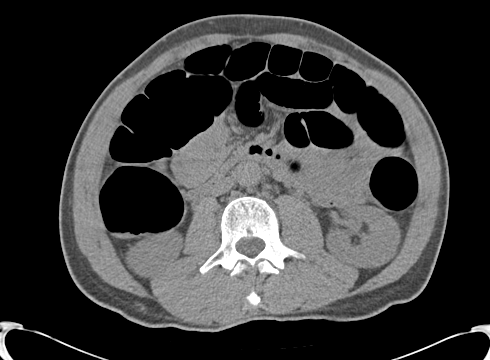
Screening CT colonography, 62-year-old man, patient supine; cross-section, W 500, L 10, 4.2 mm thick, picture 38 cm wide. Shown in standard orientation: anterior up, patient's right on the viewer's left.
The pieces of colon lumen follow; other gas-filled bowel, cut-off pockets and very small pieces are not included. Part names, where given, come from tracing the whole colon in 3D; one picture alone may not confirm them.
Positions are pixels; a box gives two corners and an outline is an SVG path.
Level: about 5 cm above the iliac crests. Colon lumen: 4 pieces.
1. Ascending colon near the cecum, on the patient's right: x1=100 y1=167 x2=182 y2=233; 4.8 cm wide; no fluid.
2. Transverse colon, on the patient's right: outline M175 71L183 72L185 79H222L229 88V99L218 113L210 112L212 120L204 129L177 148L168 145L170 154L143 161L113 157L111 143L120 127L137 135L123 121L125 109L137 96L149 101L147 87Z; 4.7 cm wide; filled with gas.
3. Transverse colon, on the patient's left: x1=359 y1=88 x2=401 y2=144; 2.7 cm wide; filled with gas.
4. Descending colon, on the patient's left: x1=371 y1=158 x2=416 y2=208; 3.4 cm wide; gas only.
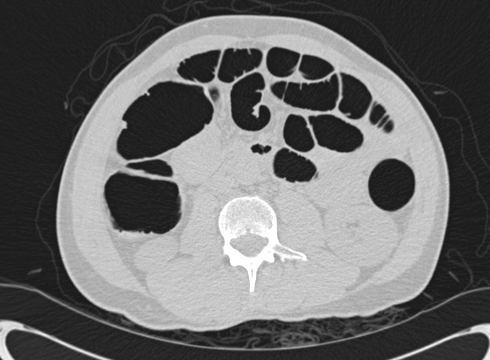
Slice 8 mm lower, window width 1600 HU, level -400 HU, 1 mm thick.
The open lumen of the colon shows in 5 places.
1. Ascending colon near the cecum, on the patient's right: x1=105 y1=173 x2=179 y2=232; 4.1 cm wide; gas-filled, no fluid.
2. Transverse colon, on the patient's right: x1=117 y1=82 x2=212 y2=159; 4.6 cm wide; no fluid.
3. Upper cecum or lowest ascending colon, on the patient's right: outline M152 160H160L164 162L169 166L171 174L162 175L148 172L142 168H133L128 166V164L130 163H139Z; 1.1 cm wide; gas only.
4. Descending colon, on the patient's left: x1=369 y1=159 x2=414 y2=210; 3.5 cm wide; filled with gas.
5. Transverse colon, on the patient's left: x1=370 y1=105 x2=384 y2=123; 0.9 cm wide; gas-filled, no fluid.
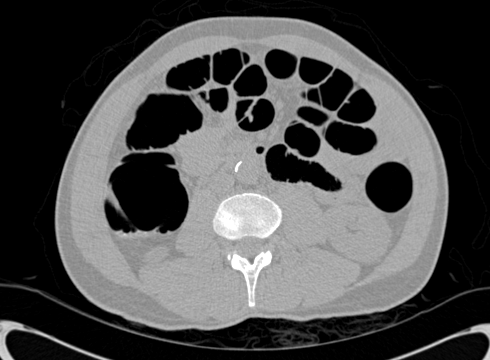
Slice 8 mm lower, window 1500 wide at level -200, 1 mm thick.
The open lumen of the colon shows in 3 places.
1. Upper cecum or lowest ascending colon, on the patient's right: x1=105 y1=153 x2=187 y2=232; 4.9 cm wide; filled with gas.
2. Transverse colon, on the patient's right: x1=127 y1=95 x2=201 y2=148; 3.6 cm wide; no fluid.
3. Descending colon, on the patient's left: x1=366 y1=162 x2=411 y2=211; 3.4 cm wide; filled with gas.